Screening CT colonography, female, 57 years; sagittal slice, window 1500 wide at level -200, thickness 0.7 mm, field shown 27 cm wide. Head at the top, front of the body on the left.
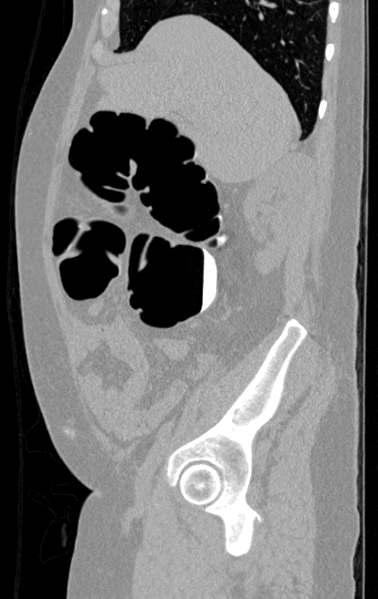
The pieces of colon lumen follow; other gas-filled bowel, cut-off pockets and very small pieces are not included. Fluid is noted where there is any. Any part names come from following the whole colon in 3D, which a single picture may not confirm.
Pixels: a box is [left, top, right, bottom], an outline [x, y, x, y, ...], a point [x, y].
Patient supine: fluid settles along the back wall.
The plane lies 6 cm right of the midline. The open lumen of the colon shows in 4 places.
1. Transverse colon: [53, 219, 77, 255]; 1.5 cm wide.
2. Transverse colon: outline [93, 221, 105, 221, 119, 228, 124, 235, 124, 246, 117, 255, 107, 249, 104, 252, 117, 268, 117, 274, 104, 289, 97, 296, 75, 299, 64, 288, 60, 265, 65, 259, 82, 253, 77, 247, 78, 241, 92, 228, 90, 224]; 3.1 cm wide.
3. Hepatic flexure running into the ascending colon: outline [97, 112, 137, 115, 145, 130, 162, 118, 175, 127, 176, 137, 188, 138, 193, 153, 181, 163, 200, 166, 199, 182, 214, 187, 215, 233, 193, 240, 186, 237, 192, 228, 176, 232, 155, 218, 140, 197, 150, 187, 132, 183, 138, 165, 131, 157, 128, 175, 115, 172, 127, 187, 101, 186, 122, 193, 121, 201, 109, 201, 85, 184, 69, 154, 82, 128, 94, 131, 90, 121]; 4.0 cm wide.
4. Upper cecum or lowest ascending colon: [128, 235, 216, 327]; 5.1 cm wide; fluid fills about 10%, contrast-tagged, about 860 HU, up to 12 mm deep, fluid at [201, 250, 216, 309].